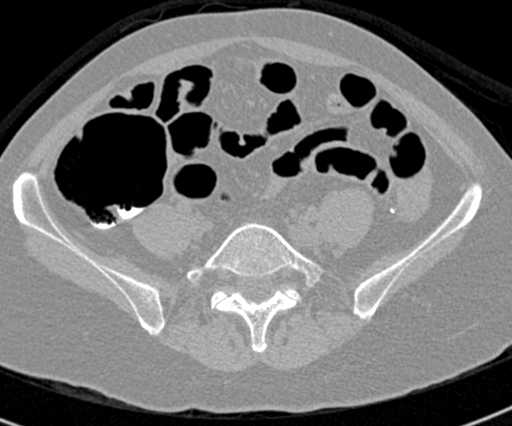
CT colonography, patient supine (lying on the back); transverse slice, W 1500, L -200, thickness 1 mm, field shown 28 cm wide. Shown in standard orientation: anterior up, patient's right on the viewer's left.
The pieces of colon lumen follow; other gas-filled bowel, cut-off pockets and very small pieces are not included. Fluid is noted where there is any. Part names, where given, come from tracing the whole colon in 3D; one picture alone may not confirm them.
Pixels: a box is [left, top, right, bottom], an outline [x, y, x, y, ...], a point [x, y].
The slice lies about 2 cm below the top of the iliac crests. The open lumen of the colon shows in 3 places.
1. Cecum, on the patient's right: [55, 113, 166, 222]; 4.8 cm wide; gas-filled; some tagged residue lies along the wall.
2. Sigmoid-descending junction, on the patient's left: [316, 148, 375, 178]; 1.3 cm wide.
3. Sigmoid-descending junction, on the patient's left: [372, 172, 387, 192]; 0.7 cm wide.